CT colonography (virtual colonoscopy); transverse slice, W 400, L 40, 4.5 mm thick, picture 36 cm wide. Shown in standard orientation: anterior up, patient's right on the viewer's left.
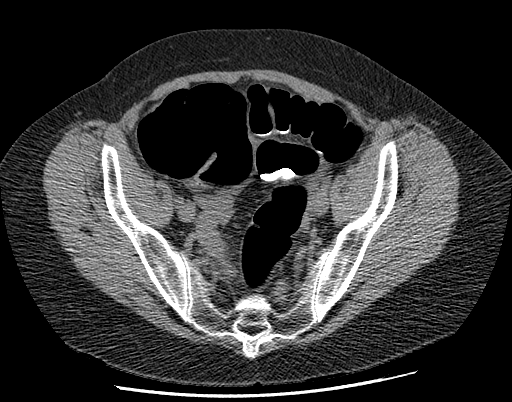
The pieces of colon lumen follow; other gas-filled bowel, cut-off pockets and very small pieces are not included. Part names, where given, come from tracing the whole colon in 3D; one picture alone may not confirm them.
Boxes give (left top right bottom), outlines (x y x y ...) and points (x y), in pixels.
Position: supine, as the fluid layers on the back side.
Level: about 8 cm below the iliac crests. 5 separate pieces of colon lumen.
1. Cecum near the ascending colon, on the patient's right: (138 84 250 182); 4.7 cm wide; no fluid.
2. Sigmoid colon near the rectum, near the midline: outline (288 188 299 190 303 194 304 203 298 225 288 234 288 244 281 254 261 269 264 271 256 281 252 281 245 266 247 236 251 230 261 230 262 225 255 220 256 213 265 204 271 203 278 191); 2.5 cm wide; gas only.
3. Sigmoid colon, near the midline: (249 86 270 132); 1.2 cm wide; gas-filled, no fluid.
4. Sigmoid colon, near the midline: (257 141 316 179); 2.2 cm wide; 15% of it is fluid, tagged (1220 HU), up to 10 mm deep, fluid at (260 166 294 179).
5. Sigmoid colon near the descending colon, on the patient's left: outline (272 90 287 93 289 100 299 97 304 104 314 103 319 108 333 105 340 109 344 115 341 130 350 126 357 138 347 156 339 160 329 159 313 143 313 128 306 136 299 131 292 131 291 121 285 129 280 129); 2.1 cm wide; gas only.